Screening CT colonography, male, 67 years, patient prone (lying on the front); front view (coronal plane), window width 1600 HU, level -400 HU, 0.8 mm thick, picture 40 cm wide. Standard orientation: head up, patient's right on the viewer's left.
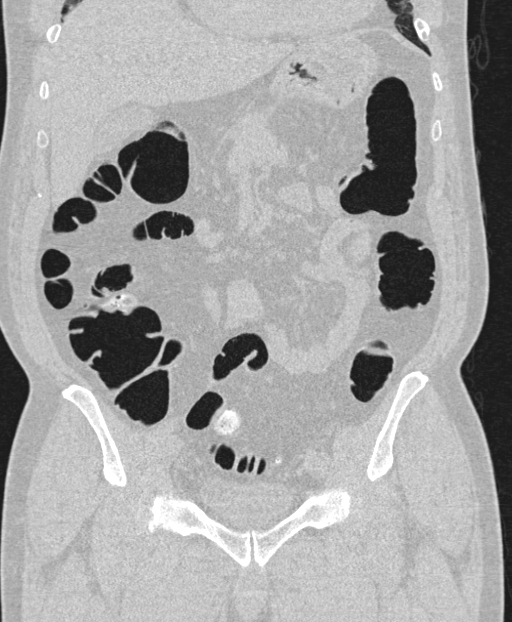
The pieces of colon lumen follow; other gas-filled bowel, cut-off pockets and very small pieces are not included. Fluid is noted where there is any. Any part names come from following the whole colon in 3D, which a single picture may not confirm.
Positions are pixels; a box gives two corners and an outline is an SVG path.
10 separate pieces of colon lumen.
Cecum-ascending junction, on the patient's right, at outline M138 307L149 308L158 318L160 329L144 334L152 339L162 337L158 352L140 372L110 387L91 366L96 357L102 356V350L95 349L82 360L75 353L70 335L81 334L84 328L70 329V322L85 317L95 319L100 310L109 314L118 310L123 316H129Z: 3.8 cm wide. Cecum, on the patient's right, at x1=115 y1=370 x2=168 y2=423: 3.2 cm wide. Hepatic flexure, on the patient's right, at x1=118 y1=131 x2=188 y2=202: 4.1 cm wide. Sigmoid colon, on the patient's right, at outline M207 392L216 393L221 398V403L211 414L208 419V423L205 426L201 428L192 427L187 423V416L195 404Z: 1.6 cm wide. Sigmoid colon, near the midline, at x1=215 y1=411 x2=237 y2=433: 1.5 cm wide, filled with fluid, contrast-tagged, about 300 HU. Sigmoid colon, near the midline, at x1=215 y1=446 x2=233 y2=468: 1.4 cm wide. Sigmoid colon, near the midline, at x1=238 y1=458 x2=246 y2=471: 0.5 cm wide. Left colic (splenic) flexure running into the transverse colon, on the patient's left, at outline M388 78H396L405 85L412 103L413 195L407 199L408 206L402 213L392 215L374 209L352 213L343 208L340 197L350 181L364 171L363 166L370 171L377 165L366 156L371 152L367 106L376 85Z: 3.7 cm wide. Sigmoid-descending junction, on the patient's left, at x1=351 y1=353 x2=392 y2=401: 2.6 cm wide. Descending colon, on the patient's left, at x1=378 y1=232 x2=434 y2=308: 3.6 cm wide.